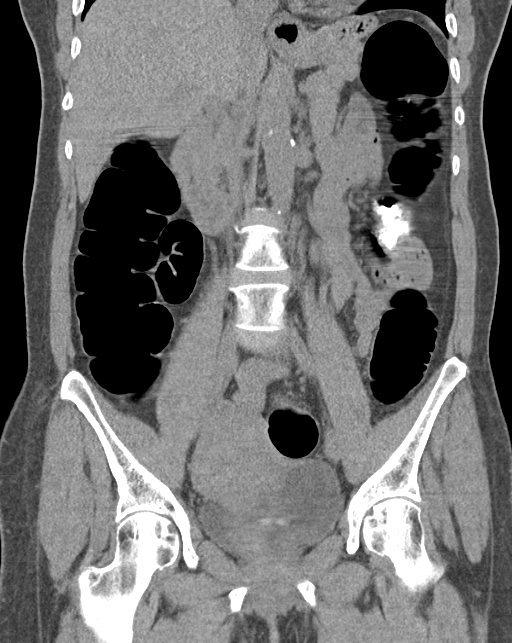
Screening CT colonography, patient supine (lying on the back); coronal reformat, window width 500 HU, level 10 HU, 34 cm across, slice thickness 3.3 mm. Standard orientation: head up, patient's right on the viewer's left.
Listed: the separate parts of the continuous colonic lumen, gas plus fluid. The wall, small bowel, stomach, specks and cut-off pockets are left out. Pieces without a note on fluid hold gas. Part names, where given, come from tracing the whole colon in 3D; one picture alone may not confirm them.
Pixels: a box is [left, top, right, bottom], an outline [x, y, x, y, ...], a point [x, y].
The open lumen of the colon shows in 7 places.
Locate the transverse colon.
On the patient's left, outline [394, 204, 400, 205, 399, 209, 402, 213, 398, 217, 403, 222, 404, 229, 397, 234, 396, 242, 394, 242, 391, 246, 387, 246, 384, 242, 383, 236, 389, 230, 390, 225, 384, 220, 384, 216, 381, 213, 381, 210, 377, 207, 377, 205], 1.1 cm wide, filled with fluid, tagged bright, near 660 HU.
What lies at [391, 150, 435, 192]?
Descending colon, 2.2 cm wide.
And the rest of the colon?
Ascending colon, on the patient's right, [75, 146, 178, 392], 4.1 cm wide.
Sigmoid colon, on the patient's left, [269, 415, 316, 456], 2.5 cm wide.
Splenic flexure, on the patient's left, [362, 22, 446, 97], 4.5 cm wide.
Sigmoid-descending junction, on the patient's left, [371, 311, 435, 400], 3.4 cm wide.
Descending colon, on the patient's left, [394, 292, 423, 305], 0.9 cm wide.